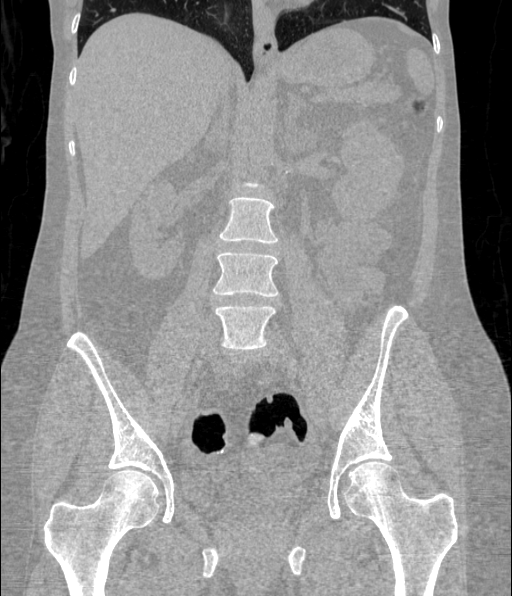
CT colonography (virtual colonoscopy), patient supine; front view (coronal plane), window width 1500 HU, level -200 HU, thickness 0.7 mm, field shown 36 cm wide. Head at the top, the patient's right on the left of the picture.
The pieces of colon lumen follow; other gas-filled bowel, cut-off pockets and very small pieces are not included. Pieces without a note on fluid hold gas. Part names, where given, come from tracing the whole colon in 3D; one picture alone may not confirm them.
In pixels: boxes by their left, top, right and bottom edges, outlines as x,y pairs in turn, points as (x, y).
2 separate pieces of colon lumen.
1. Sigmoid colon, on the patient's right: (l=192, t=414, r=224, b=452); 2.1 cm wide.
2. Sigmoid colon, near the midline: outline (279,394,291,396,298,408,298,413,305,423,305,432,301,439,299,439,293,429,294,423,287,415,284,417,282,424,274,424,274,429,268,436,262,432,251,431,250,429,250,422,252,415,256,412,257,404,260,404,264,399,268,404,271,404,274,401,274,395,278,396); 1.7 cm wide.